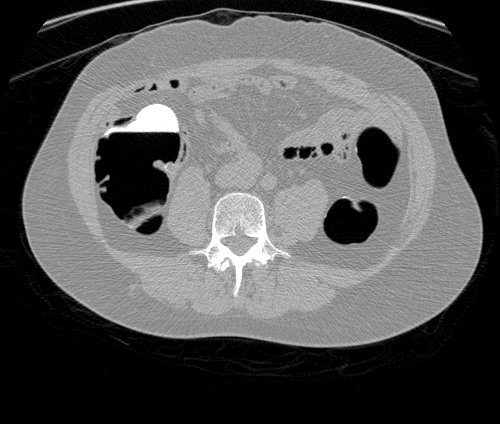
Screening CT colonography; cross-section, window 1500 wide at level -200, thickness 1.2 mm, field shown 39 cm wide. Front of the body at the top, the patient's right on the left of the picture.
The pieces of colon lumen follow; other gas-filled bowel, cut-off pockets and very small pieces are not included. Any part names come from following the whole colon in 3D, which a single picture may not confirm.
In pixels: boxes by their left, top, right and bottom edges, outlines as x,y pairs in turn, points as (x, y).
Position: prone (face down), as the fluid layers on the anterior side.
Height: at the top of the iliac crests. 4 separate pieces of colon lumen.
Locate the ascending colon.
On the patient's right, outline (158,216,160,216,161,221,159,226,154,231,150,233,145,233,137,230,143,223,148,222,149,219), 0.9 cm wide, no fluid.
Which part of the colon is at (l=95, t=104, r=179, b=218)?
Cecum near the ascending colon, 4.1 cm wide, 20% of it is fluid, tagged (1010 HU), fluid at (l=103, t=104, r=177, b=138).
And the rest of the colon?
Descending colon, on the patient's left, (l=324, t=199, r=377, b=243), 2.9 cm wide, gas only.
Junction of the sigmoid and descending colon, on the patient's left, (l=357, t=128, r=397, b=186), 2.8 cm wide, gas only.
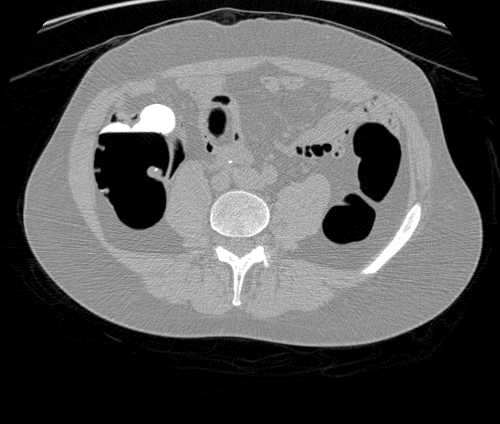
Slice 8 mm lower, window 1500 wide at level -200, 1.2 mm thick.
Colon lumen: 5 pieces.
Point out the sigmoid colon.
Near the midline, (l=209, t=110, r=224, b=134), 1.2 cm wide, filled with gas; sigmoid colon near the descending colon, on the patient's left, (l=353, t=123, r=400, b=200), 3.1 cm wide, gas only.
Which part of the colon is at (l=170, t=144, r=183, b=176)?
Cecum, 0.7 cm wide, gas-filled, no fluid.
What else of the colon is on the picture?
Stretch from the ascending colon to the cecum, on the patient's right, (l=94, t=104, r=168, b=228), 3.9 cm wide, fluid fills about 15%, tagged bright, near 1030 HU, up to 26 mm deep, fluid at (l=101, t=104, r=167, b=136).
Junction of the sigmoid and descending colon, on the patient's left, (l=323, t=194, r=374, b=242), 2.9 cm wide, gas-filled, no fluid.
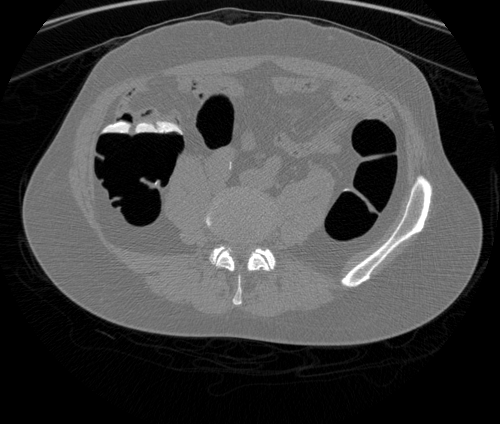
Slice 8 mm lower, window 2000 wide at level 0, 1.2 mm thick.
Colon lumen: 5 pieces.
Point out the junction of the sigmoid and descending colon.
On the patient's left, (l=325, t=192, r=377, b=239), 3.1 cm wide, gas-filled, no fluid; on the patient's left, (l=354, t=155, r=396, b=211), 2.9 cm wide, gas-filled, no fluid.
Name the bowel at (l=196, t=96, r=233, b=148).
Sigmoid colon, 2.8 cm wide, no fluid.
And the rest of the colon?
Cecum near the ascending colon, on the patient's right, (l=95, t=121, r=183, b=225), 4.3 cm wide, 15% of it is fluid, contrast-tagged, about 730 HU, up to 13 mm deep, fluid at (l=101, t=121, r=182, b=136).
Sigmoid colon, on the patient's left, (l=352, t=120, r=395, b=155), 2.7 cm wide, gas-filled, no fluid.